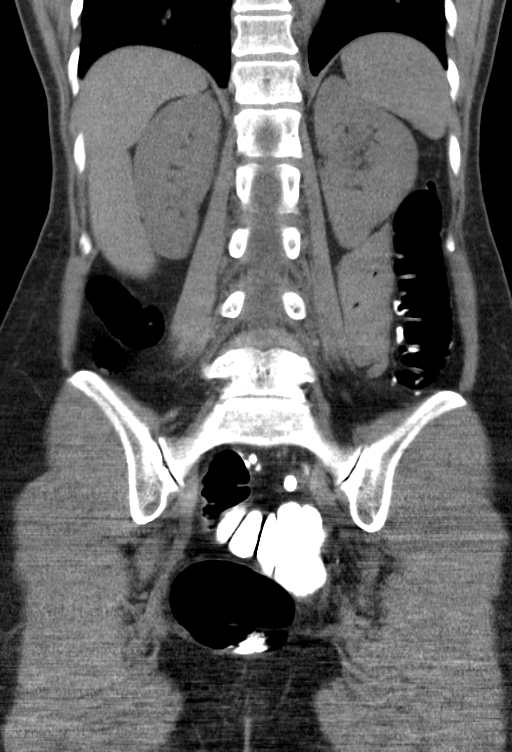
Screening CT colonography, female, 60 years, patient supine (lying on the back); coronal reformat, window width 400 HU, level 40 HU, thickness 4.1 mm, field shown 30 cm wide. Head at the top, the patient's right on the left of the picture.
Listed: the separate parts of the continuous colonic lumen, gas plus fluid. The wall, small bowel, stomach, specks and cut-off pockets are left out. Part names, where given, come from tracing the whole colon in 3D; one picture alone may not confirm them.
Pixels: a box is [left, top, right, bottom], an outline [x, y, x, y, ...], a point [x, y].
Colon lumen: 4 pieces.
| Part | Side | Place | Width | Content |
| --- | --- | --- | --- | --- |
| rectum near the sigmoid colon | near the midline | [172, 562, 291, 654] | 3.7 cm | fluid fills about 10%, tagged bright, near 640 HU, fluid at [230, 631, 280, 654] |
| sigmoid colon | near the midline | outline [227, 453, 232, 453, 241, 460, 242, 467, 247, 475, 245, 480, 240, 478, 233, 484, 228, 483, 227, 485, 230, 488, 232, 486, 237, 492, 239, 490, 247, 490, 247, 493, 240, 500, 235, 500, 234, 502, 230, 500, 225, 504, 220, 504, 222, 503, 209, 498, 209, 494, 204, 493, 204, 490, 208, 485, 206, 477, 213, 469, 214, 463, 220, 456] | 1.7 cm | filled with gas |
| cecum | near the midline | outline [290, 503, 311, 508, 320, 519, 322, 536, 316, 556, 323, 576, 320, 583, 304, 592, 285, 587, 273, 573, 266, 573, 255, 554, 237, 555, 217, 536, 219, 523, 229, 512, 258, 512, 262, 519, 267, 519] | 3.6 cm | filled with fluid, tagged bright, near 1450 HU |
| descending colon | on the patient's left | [395, 196, 446, 367] | 2.3 cm | gas, with bright residue at its wall |